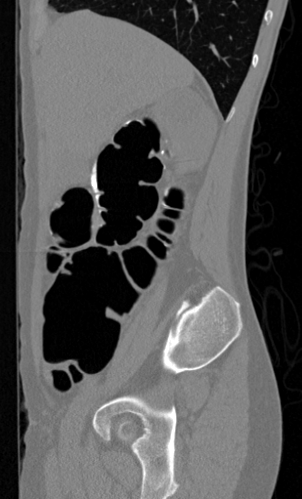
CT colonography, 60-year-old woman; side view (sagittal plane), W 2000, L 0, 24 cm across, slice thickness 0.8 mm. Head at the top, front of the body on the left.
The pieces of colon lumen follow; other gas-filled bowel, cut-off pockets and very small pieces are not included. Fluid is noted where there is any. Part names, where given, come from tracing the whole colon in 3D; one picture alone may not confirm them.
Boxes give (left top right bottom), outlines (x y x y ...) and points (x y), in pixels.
The fluid lies against the anterior wall of the bowel, so the patient is prone.
The plane lies 6 cm right of the midline. Colon lumen: 8 pieces.
1. Cecum: (43 247 137 373); 4.8 cm wide.
2. Transverse colon: (50 188 92 247); 2.8 cm wide.
3. Transverse colon running into the hepatic flexure: (91 119 162 245); 3.6 cm wide; a little fluid, contrast-tagged, about 930 HU, up to 8 mm deep, fluid at (91 170 100 201).
4. Cecum near the ascending colon: (122 246 155 287); 2.2 cm wide.
5. Upper cecum or lowest ascending colon: (148 237 165 257); 1.0 cm wide.
6. Upper cecum or lowest ascending colon: (158 220 173 232); 0.9 cm wide.
7. Ascending colon: (164 210 178 217); 0.6 cm wide.
8. Ascending colon near the hepatic flexure: (165 189 182 208); 1.1 cm wide; gas, with bright residue at its wall.